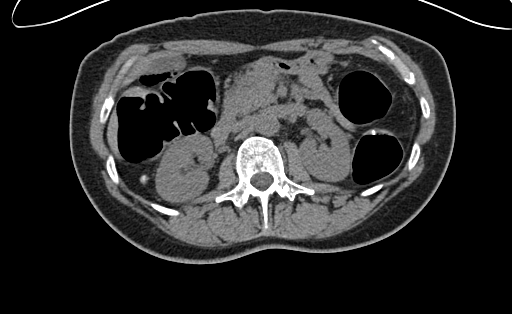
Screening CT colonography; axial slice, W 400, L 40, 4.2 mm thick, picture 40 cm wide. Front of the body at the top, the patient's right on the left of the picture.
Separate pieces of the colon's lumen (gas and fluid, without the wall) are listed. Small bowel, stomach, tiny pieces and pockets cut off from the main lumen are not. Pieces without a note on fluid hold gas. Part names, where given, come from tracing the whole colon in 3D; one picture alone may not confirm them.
Pixels: a box is [left, top, right, bottom], an outline [x, y, x, y, ...], a point [x, y].
Position: prone (lying on the front), as the fluid layers on the anterior side.
Height: about 10 cm above the iliac crests. Colon lumen: 3 pieces.
| Part | Side | Place | Width | Content |
| --- | --- | --- | --- | --- |
| hepatic flexure running into the ascending colon | on the patient's right | outline [186, 73, 202, 78, 204, 73, 210, 76, 213, 97, 208, 96, 204, 109, 213, 115, 212, 125, 200, 130, 189, 120, 193, 131, 184, 133, 174, 117, 171, 125, 176, 135, 169, 138, 163, 134, 160, 148, 153, 154, 141, 154, 136, 161, 127, 159, 119, 146, 118, 104, 123, 94, 131, 89, 140, 93, 136, 112, 149, 107, 150, 95, 155, 96, 160, 105, 167, 100, 172, 103, 174, 98, 164, 85, 175, 87] | 3.3 cm | a little fluid, not tagged, about 70 HU, up to 9 mm deep, fluid at [123, 89, 140, 99] |
| transverse colon | on the patient's left | [340, 72, 390, 122] | 3.5 cm | gas |
| descending colon | on the patient's left | [353, 136, 401, 181] | 3.2 cm | gas |